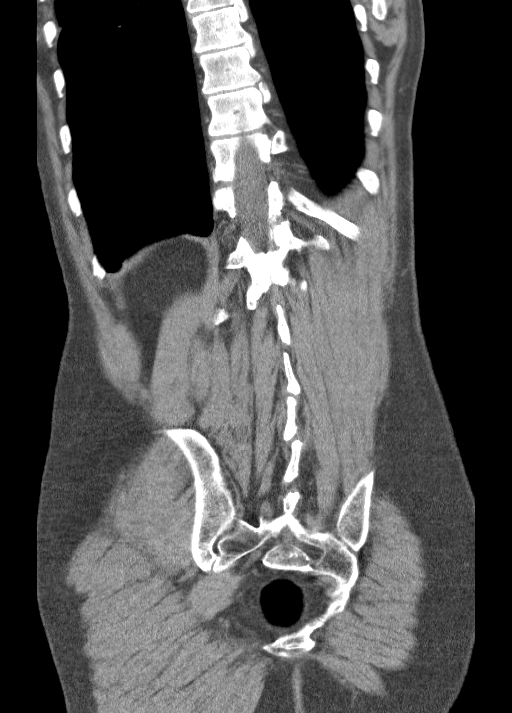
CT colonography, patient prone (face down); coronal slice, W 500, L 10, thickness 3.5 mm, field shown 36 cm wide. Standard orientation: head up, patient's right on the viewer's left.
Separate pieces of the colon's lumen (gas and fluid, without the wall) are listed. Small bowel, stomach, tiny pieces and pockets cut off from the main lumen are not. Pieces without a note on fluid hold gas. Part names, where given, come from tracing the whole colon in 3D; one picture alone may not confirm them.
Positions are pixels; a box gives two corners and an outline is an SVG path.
Colon lumen: one piece.
1. Rectum near the sigmoid colon: x1=265 y1=583 x2=297 y2=621; 2.2 cm wide.